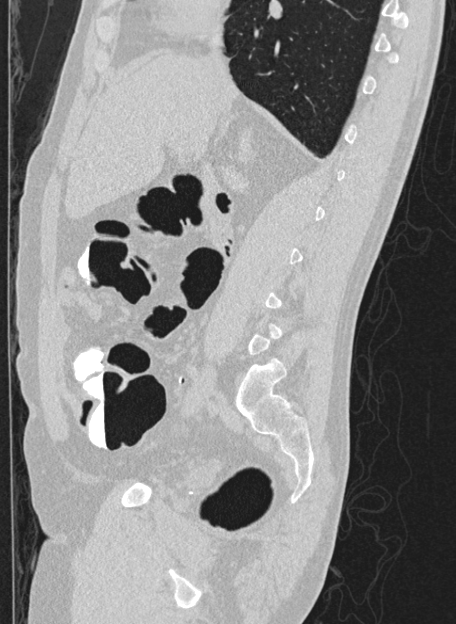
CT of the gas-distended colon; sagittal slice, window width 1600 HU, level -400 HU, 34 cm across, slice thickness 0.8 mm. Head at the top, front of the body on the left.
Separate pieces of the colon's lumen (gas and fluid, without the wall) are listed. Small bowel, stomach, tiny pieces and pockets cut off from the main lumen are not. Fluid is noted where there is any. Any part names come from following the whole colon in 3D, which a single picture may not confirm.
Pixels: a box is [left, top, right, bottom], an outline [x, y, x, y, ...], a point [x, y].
Position: prone, as the fluid layers on the front side.
The plane lies 3 cm right of the midline. Colon lumen: 5 pieces.
| Part | Place | Width | Content |
| --- | --- | --- | --- |
| transverse colon | outline [94, 241, 123, 243, 126, 254, 119, 262, 119, 267, 133, 271, 131, 259, 147, 279, 148, 293, 142, 294, 132, 303, 112, 285, 87, 285, 81, 275, 79, 261, 87, 243] | 3.0 cm | about 10% fluid, contrast-tagged, about 1200 HU, up to 10 mm deep, fluid at [79, 249, 92, 285] |
| cecum | [83, 370, 165, 449] | 3.6 cm | fluid fills about 20%, tagged (1080 HU), fluid at [83, 371, 108, 448] |
| transverse colon | [95, 221, 128, 236] | 1.0 cm | gas |
| transverse colon running into the right colic (hepatic) flexure | [138, 175, 201, 235] | 2.9 cm | gas |
| rectum | [201, 468, 271, 529] | 3.6 cm | gas |